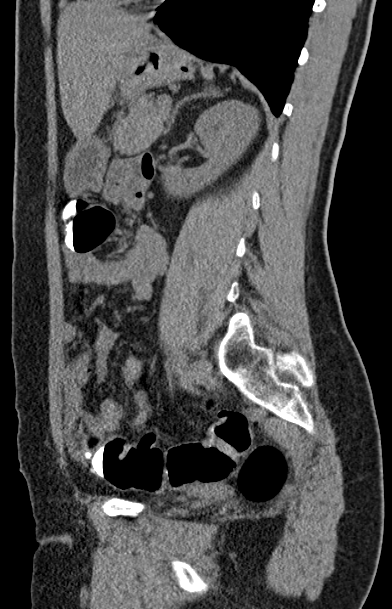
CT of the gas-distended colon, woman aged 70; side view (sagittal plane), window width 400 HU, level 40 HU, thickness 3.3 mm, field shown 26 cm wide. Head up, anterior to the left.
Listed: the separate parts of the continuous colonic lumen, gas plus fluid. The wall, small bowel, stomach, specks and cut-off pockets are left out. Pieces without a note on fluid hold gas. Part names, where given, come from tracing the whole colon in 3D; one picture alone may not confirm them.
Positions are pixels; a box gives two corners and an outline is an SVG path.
Position: prone (lying on the front), as the fluid layers on the front side.
The plane lies 4 cm left of the midline. The open lumen of the colon shows in 5 places.
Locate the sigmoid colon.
Outline M150 434L153 439L142 455L147 457L153 450L159 452V476L154 489L136 485H127L123 488L109 478L100 476L96 471L93 459L102 447L113 441H119L120 449L115 458L119 464H122L132 450L134 452L139 450L142 440Z, 2.0 cm wide, 10% of it is fluid, tagged bright, near 810 HU, up to 9 mm deep, fluid at x1=93 y1=447 x2=105 y2=476; x1=169 y1=445 x2=233 y2=484, 2.2 cm wide; outline M235 415L241 416L244 419L245 429L249 440V443L245 448L242 449L237 448L235 445L222 437L216 431L219 427L231 423V418Z, 1.4 cm wide.
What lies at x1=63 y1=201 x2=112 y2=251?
Transverse colon, 2.2 cm wide, fluid fills about 25%, contrast-tagged, about 700 HU, up to 10 mm deep, fluid at x1=63 y1=201 x2=77 y2=249.
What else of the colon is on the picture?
Rectum near the sigmoid colon, x1=241 y1=449 x2=283 y2=499, 2.6 cm wide.